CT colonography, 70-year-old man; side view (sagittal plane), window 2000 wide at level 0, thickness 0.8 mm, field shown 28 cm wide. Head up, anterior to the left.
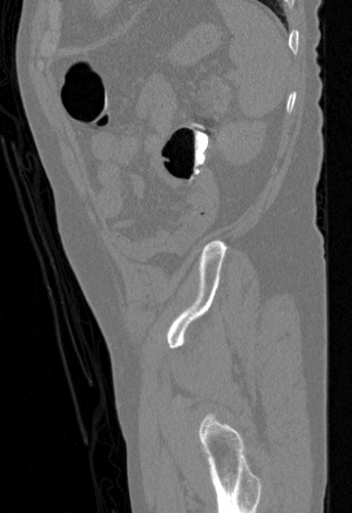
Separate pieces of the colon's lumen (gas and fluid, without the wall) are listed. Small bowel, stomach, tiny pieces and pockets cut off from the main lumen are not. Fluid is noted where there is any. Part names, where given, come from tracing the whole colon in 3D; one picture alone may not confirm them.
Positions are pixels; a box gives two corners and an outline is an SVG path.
Position: supine (face up), as the fluid layers on the back side.
The plane lies 11 cm left of the midline. 2 separate pieces of colon lumen.
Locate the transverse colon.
x1=61 y1=62 x2=103 y2=121, 3.2 cm wide, gas-filled; some tagged residue lies along the wall.
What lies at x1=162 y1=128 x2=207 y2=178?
Descending colon, 2.9 cm wide, about 30% fluid, tagged bright, near 1480 HU, up to 15 mm deep, fluid at x1=189 y1=128 x2=207 y2=177.